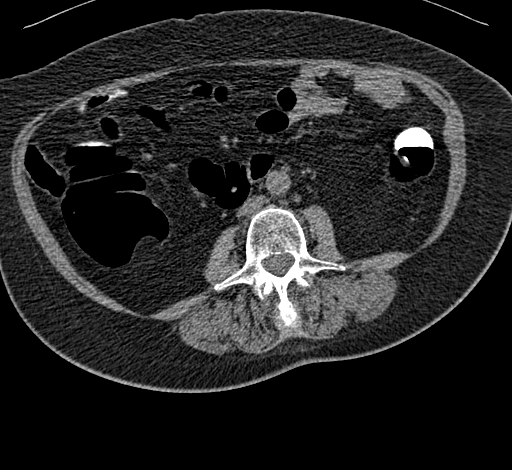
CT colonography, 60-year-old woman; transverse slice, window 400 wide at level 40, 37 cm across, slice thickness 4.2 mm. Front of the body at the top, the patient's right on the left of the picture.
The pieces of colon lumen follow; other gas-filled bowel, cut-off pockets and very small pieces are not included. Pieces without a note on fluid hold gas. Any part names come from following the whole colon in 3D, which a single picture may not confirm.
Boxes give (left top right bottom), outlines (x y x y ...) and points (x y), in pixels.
The fluid lies against the front wall of the bowel, so the patient is prone (lying on the front).
Height: about 4 cm above the iliac crests. Colon lumen: 3 pieces.
Loop of colon, on the patient's right, at outline (125 174 137 177 142 187 95 191 142 196 163 215 167 229 162 237 150 232 142 234 126 261 108 264 85 250 76 239 68 222 77 216 77 210 70 204 65 215 63 202 77 186): 4.5 cm wide. Loop of colon, on the patient's right, at outline (91 143 103 144 105 149 111 151 102 156 102 158 123 159 128 167 74 180 72 170 87 162 79 161 72 163 69 156 77 149 88 148): 1.3 cm wide, about 5% fluid, tagged bright, near 310 HU, up to 4 mm deep, fluid at (89 143 103 147). Loop of colon, on the patient's left, at (399 128 432 168): 2.2 cm wide, about 60% fluid, tagged bright, near 890 HU, up to 17 mm deep, fluid at (399 128 432 150).